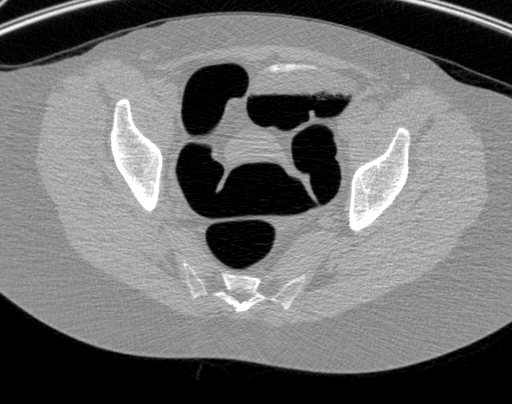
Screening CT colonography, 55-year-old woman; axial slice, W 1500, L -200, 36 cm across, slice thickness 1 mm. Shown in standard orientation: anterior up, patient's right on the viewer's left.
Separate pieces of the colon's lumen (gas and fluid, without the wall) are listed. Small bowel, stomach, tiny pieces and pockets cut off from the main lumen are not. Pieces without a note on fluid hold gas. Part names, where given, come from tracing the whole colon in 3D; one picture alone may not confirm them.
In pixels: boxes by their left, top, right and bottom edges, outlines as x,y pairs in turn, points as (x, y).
Patient prone (face down): fluid settles along the front wall.
Height: about 10 cm below the top of the iliac crests. The open lumen of the colon shows in 5 places.
1. Loop of colon, across the midline: outline (189,144,208,148,210,158,221,165,216,194,234,169,248,164,275,164,302,185,314,204,295,213,202,215,187,200,177,175,180,153); 3.5 cm wide.
2. Loop of colon, on the patient's right: (l=182, t=64, r=247, b=134); 3.0 cm wide.
3. Loop of colon, near the midline: (l=206, t=221, r=273, b=267); 3.2 cm wide.
4. Loop of colon, on the patient's left: (l=247, t=65, r=348, b=129); 4.0 cm wide; fluid fills about 50%, untagged (20 HU), up to 24 mm deep, fluid at (l=254, t=65, r=341, b=98).
5. Loop of colon, on the patient's left: outline (315,125,325,127,331,132,335,147,333,158,337,162,340,177,336,192,324,203,321,203,314,193,310,173,296,166,295,161,298,160,293,158,292,152,294,138,301,131); 2.8 cm wide.